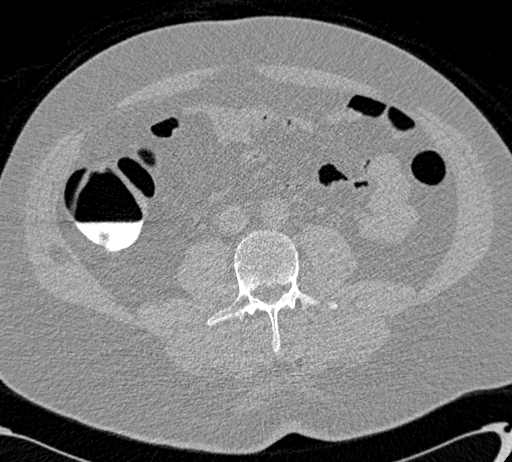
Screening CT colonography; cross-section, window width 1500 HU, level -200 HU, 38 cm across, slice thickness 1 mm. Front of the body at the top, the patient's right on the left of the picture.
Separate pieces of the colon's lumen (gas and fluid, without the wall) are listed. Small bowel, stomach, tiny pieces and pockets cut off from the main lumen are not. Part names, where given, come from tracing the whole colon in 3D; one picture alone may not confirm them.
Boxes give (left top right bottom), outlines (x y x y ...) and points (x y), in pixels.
The fluid lies against the posterior wall of the bowel, so the patient is supine (face up).
Height: about 4 cm above the iliac crests. 4 separate pieces of colon lumen.
1. Ascending colon, on the patient's right: outline (82 169 84 169 84 171 73 189 73 194 71 196 72 198 69 201 68 207 65 198 66 185 70 177 76 171); 0.7 cm wide; gas only.
2. Ascending colon, on the patient's right: (75 172 141 251); 4.5 cm wide; fluid fills about 35%, contrast-tagged, about 880 HU, up to 24 mm deep, fluid at (77 219 141 251).
3. Ascending colon, on the patient's right: outline (123 158 128 158 134 161 150 176 153 184 152 195 145 195 143 191 136 186 119 167 118 162 120 159); 1.2 cm wide; gas only.
4. Descending colon, on the patient's left: (412 151 444 184); 2.3 cm wide; gas-filled, no fluid.